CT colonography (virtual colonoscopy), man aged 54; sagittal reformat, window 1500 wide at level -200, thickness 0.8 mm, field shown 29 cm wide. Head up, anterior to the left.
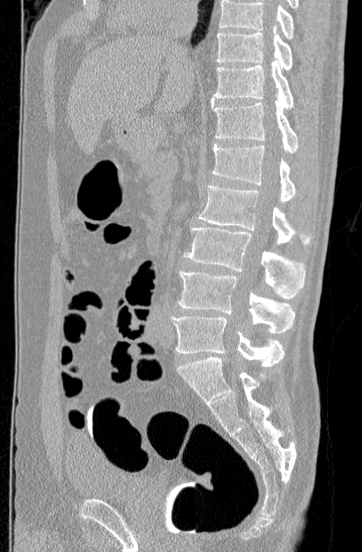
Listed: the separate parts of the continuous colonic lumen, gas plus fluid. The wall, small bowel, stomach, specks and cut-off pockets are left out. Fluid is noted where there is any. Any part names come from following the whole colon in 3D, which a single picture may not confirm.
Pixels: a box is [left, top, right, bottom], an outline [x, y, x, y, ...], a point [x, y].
Position: prone (face down), as the fluid layers on the anterior side.
The plane lies in the midline. Colon lumen: 4 pieces.
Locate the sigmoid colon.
Outline [106, 399, 114, 400, 118, 404, 117, 416, 126, 419, 140, 435, 139, 447, 146, 454, 147, 461, 139, 470, 125, 470, 113, 463, 90, 436, 88, 412, 90, 408], 3.1 cm wide, about 5% fluid, tagged (970 HU), up to 6 mm deep, fluid at [87, 408, 94, 432].
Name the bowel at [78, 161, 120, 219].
Transverse colon, 3.4 cm wide.
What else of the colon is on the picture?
Upper rectum or lowest sigmoid colon, [147, 412, 187, 459], 2.9 cm wide.
Rectum, outline [199, 424, 210, 428, 240, 456, 255, 481, 255, 503, 231, 527, 197, 531, 196, 524, 192, 529, 182, 529, 166, 523, 165, 501, 173, 488, 193, 483, 211, 492, 214, 489, 210, 471, 197, 474, 183, 463, 190, 435], 3.5 cm wide, 5% of it is fluid, tagged (750 HU), fluid at [165, 484, 196, 524].